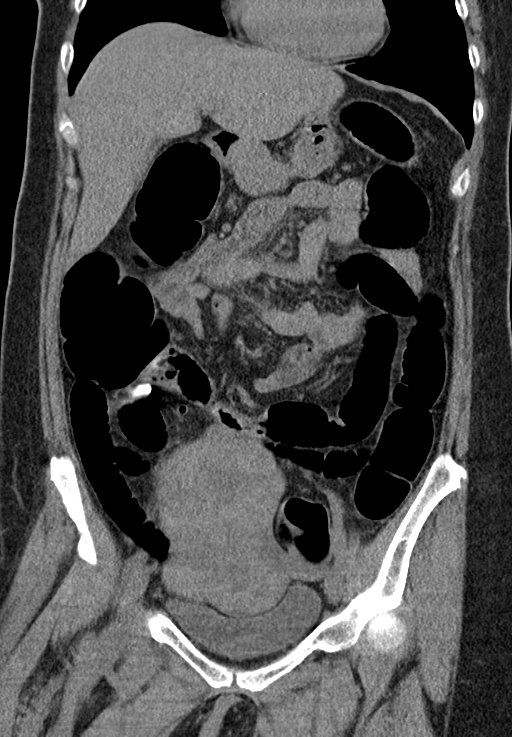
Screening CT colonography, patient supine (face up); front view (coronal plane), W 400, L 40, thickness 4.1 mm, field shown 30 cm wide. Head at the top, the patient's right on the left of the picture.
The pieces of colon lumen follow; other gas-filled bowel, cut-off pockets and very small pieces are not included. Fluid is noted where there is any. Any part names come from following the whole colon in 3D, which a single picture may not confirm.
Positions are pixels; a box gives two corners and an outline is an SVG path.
7 separate pieces of colon lumen.
| Part | Side | Place | Width | Content |
| --- | --- | --- | --- | --- |
| stretch from the ascending colon to the cecum | on the patient's right | x1=61 y1=255 x2=164 y2=385 | 4.2 cm | gas |
| ascending colon near the right colic (hepatic) flexure | on the patient's right | x1=135 y1=145 x2=217 y2=261 | 4.0 cm | gas |
| sigmoid colon | on the patient's left | outline M292 500L302 501L313 506H320L323 509L326 529L324 544L318 552L314 553L310 550L309 552L301 545L302 539L307 538L311 530L309 527H304L294 522L287 507Z | 1.4 cm | gas |
| splenic flexure | on the patient's left | outline M357 105L376 106L399 121L408 134L410 146L407 153L403 156H390L358 137L345 119L350 109Z | 2.1 cm | gas |
| sigmoid colon | on the patient's left | x1=357 y1=468 x2=408 y2=516 | 2.4 cm | gas |
| transverse colon | on the patient's left | x1=364 y1=169 x2=428 y2=245 | 2.6 cm | almost all gas |
| sigmoid-descending junction | on the patient's left | x1=374 y1=411 x2=431 y2=478 | 2.8 cm | gas |